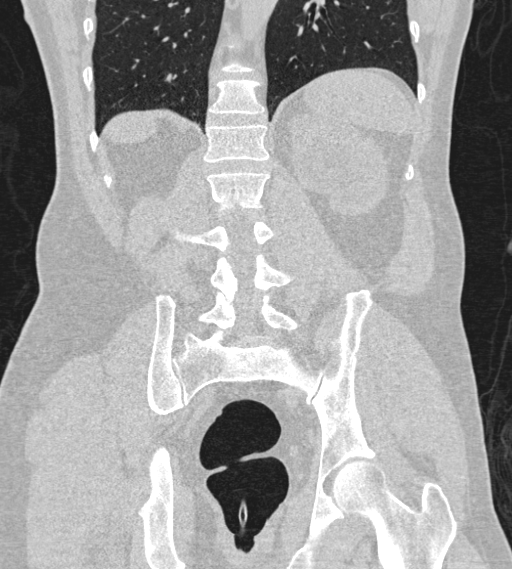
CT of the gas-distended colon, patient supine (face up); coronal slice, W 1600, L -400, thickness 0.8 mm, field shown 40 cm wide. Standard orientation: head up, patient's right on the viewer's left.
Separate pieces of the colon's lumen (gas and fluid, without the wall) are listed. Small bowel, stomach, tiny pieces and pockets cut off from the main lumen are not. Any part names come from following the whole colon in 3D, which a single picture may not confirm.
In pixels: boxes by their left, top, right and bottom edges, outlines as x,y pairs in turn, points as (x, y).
Colon lumen: one piece.
Loop of colon, near the midline, at outline (242,400,267,407,280,431,269,448,236,460,244,463,272,457,282,464,287,475,283,499,252,536,248,551,237,548,236,534,226,524,220,502,207,485,210,476,228,467,224,464,206,468,200,457,209,428,228,404) (less an island that is not lumen, at outline (243,497,246,501,248,509,248,518,245,525,246,530,242,535,240,535,238,532,240,527,238,523,237,513,240,500)): 4.1 cm wide, filled with gas.